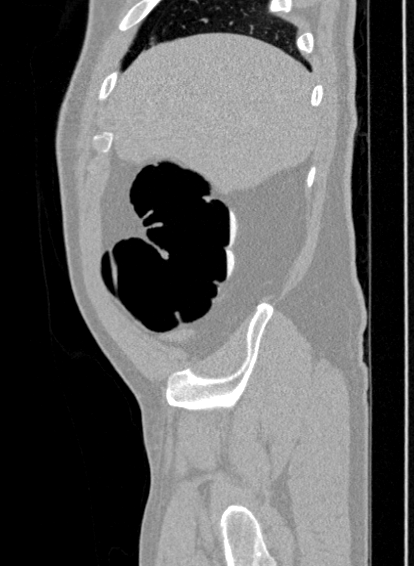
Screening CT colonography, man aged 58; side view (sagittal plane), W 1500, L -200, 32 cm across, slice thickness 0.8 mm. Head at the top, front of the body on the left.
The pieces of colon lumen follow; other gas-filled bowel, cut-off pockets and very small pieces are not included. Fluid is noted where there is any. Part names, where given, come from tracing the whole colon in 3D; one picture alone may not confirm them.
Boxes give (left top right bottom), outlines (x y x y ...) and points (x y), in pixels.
Position: supine (face up), as the fluid layers on the posterior side.
The plane lies 11 cm right of the midline. 2 separate pieces of colon lumen.
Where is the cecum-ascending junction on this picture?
Outline (106 252 108 254 111 280 115 295 110 291 105 284 102 275 102 258), 0.7 cm wide; ascending colon near the cecum, (113 162 236 331), 5.3 cm wide, a little fluid, contrast-tagged, about 480 HU, fluid at (224 208 236 277).